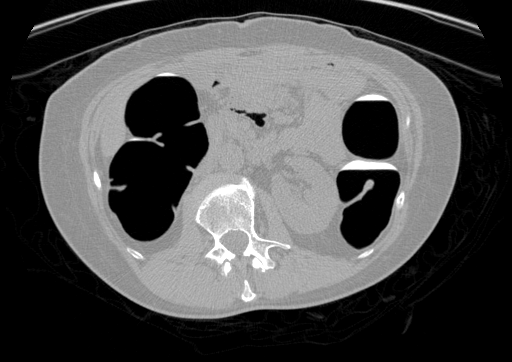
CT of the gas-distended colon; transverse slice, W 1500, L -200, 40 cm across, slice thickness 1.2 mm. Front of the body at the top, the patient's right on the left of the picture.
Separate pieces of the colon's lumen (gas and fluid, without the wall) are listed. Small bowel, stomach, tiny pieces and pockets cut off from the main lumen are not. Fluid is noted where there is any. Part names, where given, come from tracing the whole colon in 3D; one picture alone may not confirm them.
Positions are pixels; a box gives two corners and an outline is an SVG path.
Patient prone (face down): fluid settles along the front wall.
Height: about 9 cm above the top of the iliac crests. Colon lumen: 3 pieces.
1. Transverse colon running into the hepatic flexure, on the patient's right: x1=109 y1=77 x2=207 y2=240; 4.7 cm wide; gas-filled; some tagged residue lies along the wall.
2. Descending colon, on the patient's left: x1=337 y1=160 x2=399 y2=247; 3.1 cm wide; fluid fills about 10%, tagged bright, near 940 HU, up to 9 mm deep, fluid at x1=342 y1=160 x2=394 y2=170.
3. Transverse colon, on the patient's left: x1=343 y1=95 x2=397 y2=158; 4.3 cm wide; fluid fills about 5%, tagged (750 HU), up to 5 mm deep, fluid at x1=357 y1=95 x2=387 y2=101.
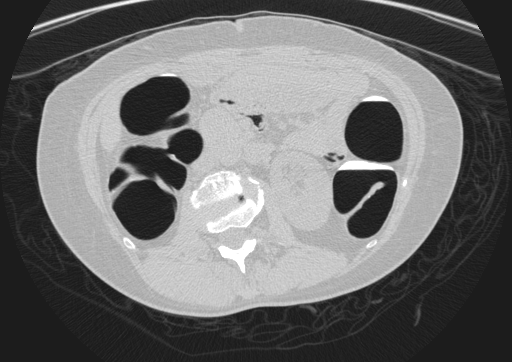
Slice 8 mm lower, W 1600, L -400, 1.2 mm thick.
The open lumen of the colon shows in 6 places.
1. Ascending colon near the hepatic flexure, on the patient's right: x1=109 y1=169 x2=126 y2=189; 0.9 cm wide.
2. Hepatic flexure, on the patient's right: x1=113 y1=180 x2=175 y2=239; 4.1 cm wide.
3. Transverse colon, on the patient's right: x1=121 y1=77 x2=188 y2=134; 3.7 cm wide; gas, with bright residue at its wall.
4. Transverse colon running into the hepatic flexure, on the patient's right: outline M183 130H192L199 135L201 149L188 163L174 153L165 154L185 169L184 181L178 189L167 183L156 172L148 176L140 172L135 165L122 160L125 152L132 147L166 150L169 148L171 138Z; 2.3 cm wide.
5. Descending colon, on the patient's left: x1=333 y1=161 x2=396 y2=237; 2.8 cm wide; 10% of it is fluid, tagged (950 HU), up to 8 mm deep, fluid at x1=340 y1=161 x2=390 y2=170.
6. Transverse colon, on the patient's left: x1=345 y1=96 x2=402 y2=161; 4.3 cm wide; 5% of it is fluid, tagged bright, near 740 HU, up to 5 mm deep, fluid at x1=363 y1=96 x2=387 y2=101.
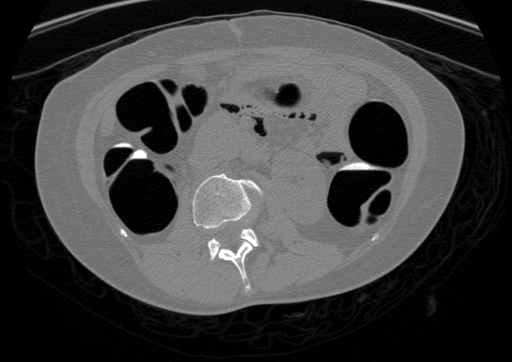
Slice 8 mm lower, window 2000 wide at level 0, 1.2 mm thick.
Colon lumen: 10 pieces.
1. Ascending colon, on the patient's right: outline M118 143L130 144L132 146L131 151L122 163L109 175H107L104 166L106 154L113 148V145Z; 1.4 cm wide; 15% of it is fluid, tagged (770 HU), up to 5 mm deep, fluid at x1=113 y1=143 x2=132 y2=148.
2. Ascending colon near the hepatic flexure, on the patient's right: x1=110 y1=150 x2=177 y2=233; 4.7 cm wide; fluid fills about 5%, tagged (1330 HU), up to 9 mm deep, fluid at x1=131 y1=150 x2=147 y2=160.
3. Transverse colon, on the patient's right: outline M144 83L154 84L163 95L176 133L175 144L165 152L151 149L142 140L141 137L152 130L150 125L130 130L122 124L117 114L116 106L120 98L132 88Z; 3.2 cm wide.
4. Transverse colon, on the patient's right: x1=162 y1=80 x2=175 y2=92; 0.7 cm wide.
5. Transverse colon, on the patient's right: x1=177 y1=106 x2=190 y2=130; 0.9 cm wide.
6. Transverse colon, on the patient's right: x1=183 y1=85 x2=205 y2=115; 1.6 cm wide.
7. Transverse colon, on the patient's left: x1=276 y1=85 x2=298 y2=104; 1.4 cm wide.
8. Descending colon, on the patient's left: outline M358 162L374 167L375 171L386 172L389 174V179L359 205L357 222L353 225H345L330 211L329 190L341 168Z; 3.1 cm wide; fluid fills about 10%, contrast-tagged, about 910 HU, up to 7 mm deep, fluid at x1=341 y1=162 x2=374 y2=170.
9. Transverse colon, on the patient's left: x1=349 y1=102 x2=406 y2=166; 4.4 cm wide.
10. Descending colon, on the patient's left: x1=369 y1=191 x2=390 y2=214; 1.2 cm wide.